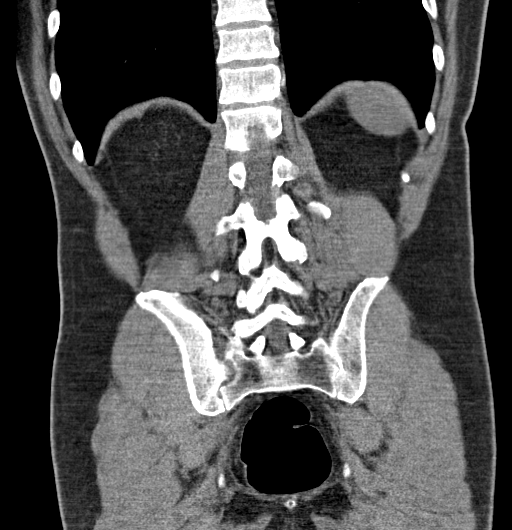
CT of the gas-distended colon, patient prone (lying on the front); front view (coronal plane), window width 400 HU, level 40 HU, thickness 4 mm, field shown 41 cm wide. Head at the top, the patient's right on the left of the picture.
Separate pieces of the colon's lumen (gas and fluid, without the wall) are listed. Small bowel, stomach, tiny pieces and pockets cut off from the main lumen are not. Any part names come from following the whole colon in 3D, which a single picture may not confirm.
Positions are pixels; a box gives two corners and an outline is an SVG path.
One piece of colon lumen.
1. Rectum, near the midline: x1=242 y1=398 x2=329 y2=492; 5.2 cm wide; filled with gas.